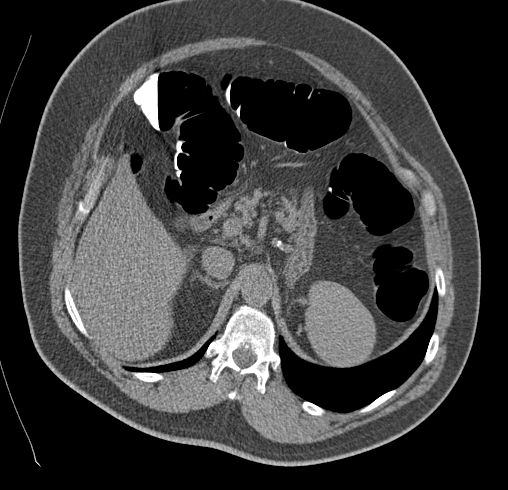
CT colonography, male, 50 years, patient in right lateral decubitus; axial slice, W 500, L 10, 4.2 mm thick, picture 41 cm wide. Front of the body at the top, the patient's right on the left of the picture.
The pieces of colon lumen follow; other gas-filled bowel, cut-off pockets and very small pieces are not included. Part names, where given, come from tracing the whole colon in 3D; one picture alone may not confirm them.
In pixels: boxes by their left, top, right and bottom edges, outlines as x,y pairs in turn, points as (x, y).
Level: about 14 cm above the top of the iliac crests. The open lumen of the colon shows in 7 places.
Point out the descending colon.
Descending colon running into the splenic flexure, on the patient's left, (l=374, t=248, r=410, b=270), 1.4 cm wide, gas only; on the patient's left, (l=377, t=270, r=427, b=320), 3.2 cm wide, gas-filled, no fluid.
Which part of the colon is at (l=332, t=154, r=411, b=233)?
Transverse colon near the splenic flexure, 3.7 cm wide, no fluid.
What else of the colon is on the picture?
Loop of colon, on the patient's right, outline (156,75,155,98,157,128,154,126,144,111,144,103,142,101,138,103,135,99,136,92,148,81,152,80), 1.4 cm wide, fluid-filled, almost no gas, contrast-tagged, about 850 HU.
Transverse colon near the right colic (hepatic) flexure, on the patient's right, outline (170,72,186,75,184,90,191,75,203,80,200,92,203,94,208,88,217,107,232,123,238,134,236,143,242,149,239,159,231,159,237,165,233,179,219,189,206,187,215,192,215,197,209,203,204,201,206,206,201,211,184,207,169,190,168,182,183,186,184,170,178,166,178,156,191,156,182,149,187,142,180,138,183,123,211,109,186,116,196,108,192,106,171,116,170,126,161,129,159,76), 4.0 cm wide, gas-filled; some tagged residue lies along the wall.
Transverse colon, on the patient's left, (l=231, t=79, r=349, b=151), 4.2 cm wide, gas, with bright residue at its wall.
Transverse colon near the splenic flexure, on the patient's left, (l=325, t=195, r=346, b=215), 1.4 cm wide, no fluid.